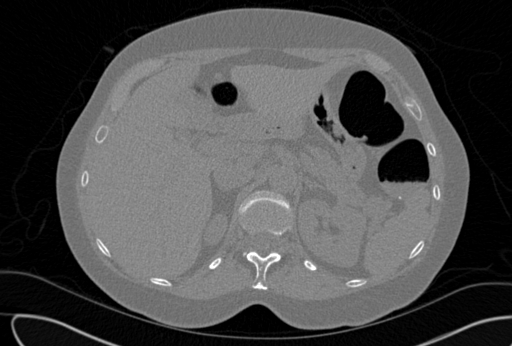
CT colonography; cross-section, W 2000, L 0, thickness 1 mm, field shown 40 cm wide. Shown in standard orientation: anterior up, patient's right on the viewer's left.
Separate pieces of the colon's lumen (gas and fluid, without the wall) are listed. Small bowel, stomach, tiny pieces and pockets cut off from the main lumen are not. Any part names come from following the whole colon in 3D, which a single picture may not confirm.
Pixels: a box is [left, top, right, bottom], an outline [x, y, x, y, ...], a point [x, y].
Position: supine (lying on the back), as the fluid layers on the posterior side.
The slice lies about 12 cm above the iliac crests. The open lumen of the colon shows in 3 places.
1. Transverse colon, on the patient's right: [212, 83, 236, 104]; 1.6 cm wide; gas-filled, no fluid.
2. Left colic (splenic) flexure running into the transverse colon, on the patient's left: [339, 71, 402, 145]; 3.6 cm wide; no fluid.
3. Descending colon near the left colic (splenic) flexure, on the patient's left: [378, 139, 428, 200]; 3.8 cm wide; about 30% fluid, untagged (30 HU), up to 16 mm deep, fluid at [380, 180, 426, 200].